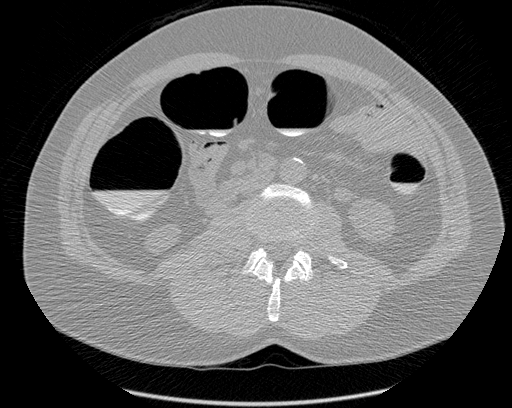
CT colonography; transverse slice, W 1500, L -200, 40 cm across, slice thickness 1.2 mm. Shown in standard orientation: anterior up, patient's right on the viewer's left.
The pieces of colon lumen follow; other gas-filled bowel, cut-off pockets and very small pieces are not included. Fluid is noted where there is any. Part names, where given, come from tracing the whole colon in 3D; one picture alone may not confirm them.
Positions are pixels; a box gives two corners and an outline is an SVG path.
Position: supine (face up), as the fluid layers on the back side.
Level: about 6 cm above the iliac crests. Colon lumen: 4 pieces.
1. Loop of colon, on the patient's right: x1=90 y1=117 x2=181 y2=221; 6.4 cm wide; fluid fills about 25%, near 190 HU, up to 27 mm deep, fluid at x1=91 y1=188 x2=170 y2=221.
2. Loop of colon, on the patient's right: x1=161 y1=67 x2=247 y2=136; 4.7 cm wide; fluid fills about 5%, contrast-tagged, about 290 HU, up to 7 mm deep, fluid at x1=192 y1=128 x2=229 y2=136.
3. Loop of colon, near the midline: x1=268 y1=70 x2=326 y2=136; 4.0 cm wide; 5% of it is fluid, tagged bright, near 360 HU, up to 8 mm deep, fluid at x1=276 y1=127 x2=311 y2=136.
4. Loop of colon, on the patient's left: x1=391 y1=154 x2=424 y2=193; 2.1 cm wide; fluid fills about 25%, contrast-tagged, about 200 HU, up to 10 mm deep, fluid at x1=392 y1=181 x2=418 y2=193.
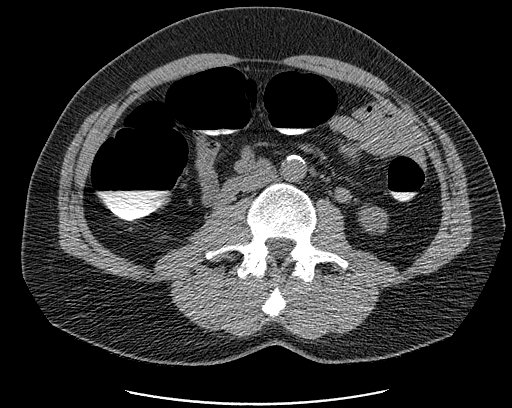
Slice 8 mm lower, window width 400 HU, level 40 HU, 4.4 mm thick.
5 separate pieces of colon lumen.
1. Loop of colon, on the patient's right: x1=92 y1=130 x2=187 y2=221; 5.6 cm wide; about 25% fluid, tagged (250 HU), up to 27 mm deep, fluid at x1=95 y1=188 x2=171 y2=221.
2. Loop of colon, on the patient's right: x1=126 y1=103 x2=172 y2=126; 1.7 cm wide.
3. Loop of colon, on the patient's right: x1=168 y1=68 x2=249 y2=134; 4.8 cm wide; about 5% fluid, about 180 HU, up to 6 mm deep, fluid at x1=194 y1=127 x2=238 y2=134.
4. Loop of colon, near the midline: x1=265 y1=73 x2=335 y2=133; 4.0 cm wide; 5% of it is fluid, contrast-tagged, about 390 HU, up to 5 mm deep, fluid at x1=278 y1=127 x2=308 y2=133.
5. Loop of colon, on the patient's left: x1=389 y1=158 x2=423 y2=200; 2.3 cm wide; about 20% fluid, tagged (210 HU), up to 9 mm deep, fluid at x1=391 y1=190 x2=415 y2=200.
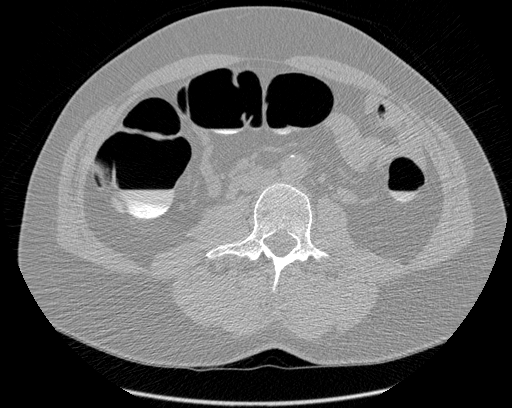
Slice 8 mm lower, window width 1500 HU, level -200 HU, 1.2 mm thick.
The open lumen of the colon shows in 6 places.
1. Loop of colon, on the patient's right: outline M118 132L156 141L181 137L189 145L190 156L172 186L170 203L153 218H138L126 211L115 161L111 168L97 157L105 141Z; 4.7 cm wide; about 25% fluid, tagged bright, near 370 HU, up to 24 mm deep, fluid at x1=120 y1=188 x2=172 y2=218.
2. Loop of colon, on the patient's right: x1=123 y1=98 x2=179 y2=134; 2.6 cm wide.
3. Loop of colon, on the patient's right: x1=178 y1=88 x2=185 y2=111; 0.6 cm wide.
4. Loop of colon, on the patient's right: x1=188 y1=69 x2=261 y2=133; 4.0 cm wide; fluid fills about 5%, tagged bright, near 390 HU, up to 5 mm deep, fluid at x1=209 y1=128 x2=238 y2=133.
5. Loop of colon, near the midline: x1=266 y1=73 x2=332 y2=133; 4.2 cm wide; 5% of it is fluid, tagged (220 HU), up to 6 mm deep, fluid at x1=274 y1=126 x2=297 y2=133.
6. Loop of colon, on the patient's left: x1=388 y1=158 x2=423 y2=201; 2.4 cm wide; fluid fills about 20%, about 200 HU, up to 10 mm deep, fluid at x1=390 y1=189 x2=416 y2=201.